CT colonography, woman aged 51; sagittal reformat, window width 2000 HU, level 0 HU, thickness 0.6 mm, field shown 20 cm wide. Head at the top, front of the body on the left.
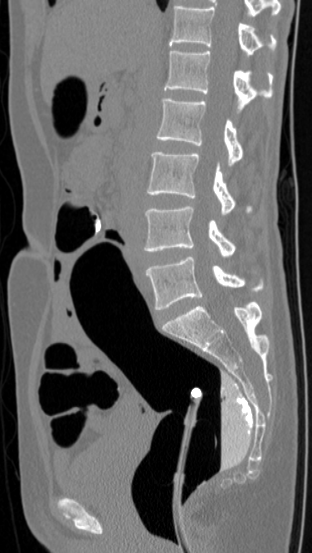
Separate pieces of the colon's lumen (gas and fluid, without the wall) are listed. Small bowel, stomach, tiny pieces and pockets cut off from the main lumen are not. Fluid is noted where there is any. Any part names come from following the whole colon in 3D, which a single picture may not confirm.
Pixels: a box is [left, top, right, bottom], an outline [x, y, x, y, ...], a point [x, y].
Position: supine (lying on the back), as the fluid layers on the back side.
The plane lies in the midline. Colon lumen: 6 pieces.
| Part | Place | Width | Content |
| --- | --- | --- | --- |
| cecum | [39, 371, 117, 414] | 2.3 cm | gas |
| cecum | [45, 343, 78, 368] | 1.6 cm | gas |
| cecum | [51, 411, 84, 446] | 1.6 cm | gas |
| transverse colon | [53, 78, 85, 136] | 2.0 cm | gas |
| transverse colon | [56, 205, 100, 251] | 2.1 cm | about 5% fluid, contrast-tagged, about 1100 HU, up to 5 mm deep, fluid at [93, 215, 100, 233] |
| stretch from the rectum to the sigmoid colon | outline [100, 243, 110, 243, 120, 251, 156, 331, 215, 366, 219, 374, 227, 374, 252, 408, 254, 423, 243, 460, 197, 483, 182, 502, 187, 454, 199, 420, 198, 408, 206, 393, 197, 386, 188, 390, 190, 401, 182, 417, 183, 429, 171, 480, 171, 520, 176, 543, 147, 529, 132, 493, 135, 472, 151, 450, 155, 431, 173, 411, 157, 411, 149, 404, 120, 367, 91, 340, 74, 305, 70, 288, 74, 266, 85, 252] | 4.1 cm | fluid fills about 15%, tagged bright, near 450 HU, up to 24 mm deep, fluid at [216, 371, 254, 473] |